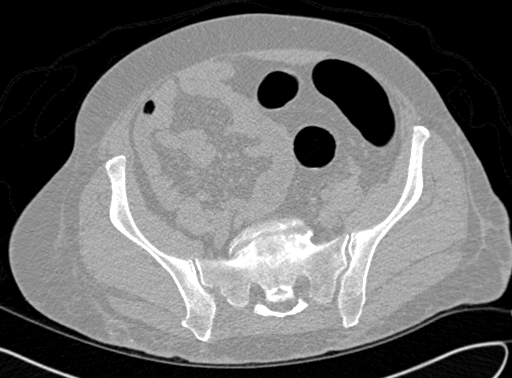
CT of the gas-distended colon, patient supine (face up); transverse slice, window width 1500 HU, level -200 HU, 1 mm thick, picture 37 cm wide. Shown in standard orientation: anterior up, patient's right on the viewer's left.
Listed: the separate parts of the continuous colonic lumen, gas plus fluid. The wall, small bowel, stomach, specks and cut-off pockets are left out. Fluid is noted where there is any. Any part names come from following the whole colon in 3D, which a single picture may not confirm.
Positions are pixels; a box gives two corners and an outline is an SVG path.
The slice lies about 5 cm below the iliac crests. 3 separate pieces of colon lumen.
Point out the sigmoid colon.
Near the midline, x1=258 y1=72 x2=297 y2=107, 2.3 cm wide; on the patient's left, x1=294 y1=127 x2=334 y2=166, 2.9 cm wide; sigmoid colon near the descending colon, on the patient's left, outline M325 60L352 64L382 88L393 116V131L384 144L376 145L365 138L338 105L316 87L313 70Z, 3.3 cm wide.